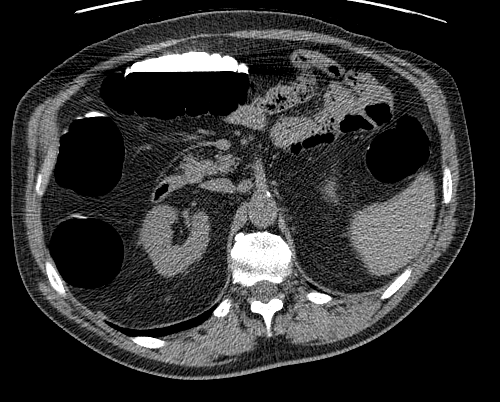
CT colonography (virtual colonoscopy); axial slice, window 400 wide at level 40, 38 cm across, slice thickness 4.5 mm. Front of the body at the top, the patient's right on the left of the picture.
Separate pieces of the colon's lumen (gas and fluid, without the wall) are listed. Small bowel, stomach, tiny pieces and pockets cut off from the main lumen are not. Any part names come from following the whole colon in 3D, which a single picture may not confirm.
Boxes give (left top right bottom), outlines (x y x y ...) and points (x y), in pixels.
Patient prone: fluid settles along the front wall.
Level: about 11 cm above the iliac crests. Colon lumen: 4 pieces.
Ascending colon near the right colic (hepatic) flexure, on the patient's right, at (55 220 122 286): 4.9 cm wide, gas only. Transverse colon, on the patient's right, at (56 113 122 194): 4.7 cm wide, a little fluid, tagged bright, near 580 HU, up to 5 mm deep, fluid at (86 113 101 119). Transverse colon, on the patient's right, at (103 52 246 117): 4.5 cm wide, about 25% fluid, contrast-tagged, about 1050 HU, up to 18 mm deep, fluid at (126 52 246 75). Descending colon, on the patient's left, at (368 119 428 181): 3.5 cm wide, gas-filled, no fluid.